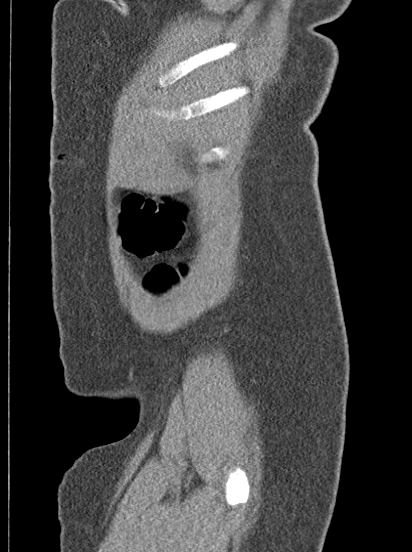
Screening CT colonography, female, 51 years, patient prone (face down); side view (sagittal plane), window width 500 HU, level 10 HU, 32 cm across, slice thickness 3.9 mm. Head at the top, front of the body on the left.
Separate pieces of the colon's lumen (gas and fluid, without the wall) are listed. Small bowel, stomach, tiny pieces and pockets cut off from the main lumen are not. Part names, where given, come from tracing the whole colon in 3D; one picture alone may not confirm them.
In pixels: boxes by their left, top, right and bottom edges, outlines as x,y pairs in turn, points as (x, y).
The plane lies 15 cm right of the midline. Colon lumen: 2 pieces.
Transverse colon at (l=121, t=196, r=182, b=255): 3.2 cm wide, filled with gas. Cecum at (l=148, t=266, r=175, b=287): 1.4 cm wide, gas-filled, no fluid.